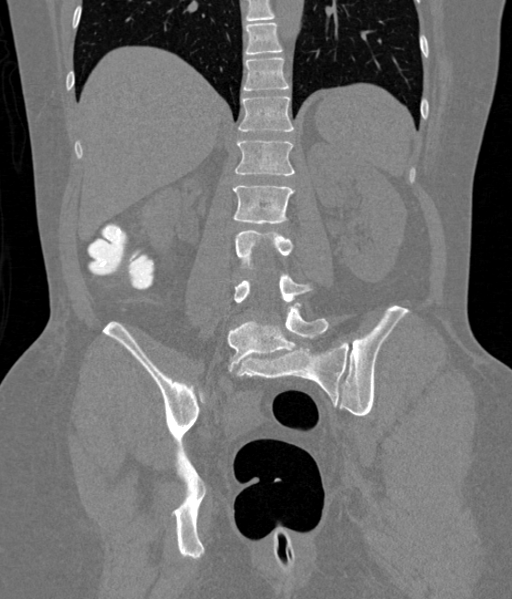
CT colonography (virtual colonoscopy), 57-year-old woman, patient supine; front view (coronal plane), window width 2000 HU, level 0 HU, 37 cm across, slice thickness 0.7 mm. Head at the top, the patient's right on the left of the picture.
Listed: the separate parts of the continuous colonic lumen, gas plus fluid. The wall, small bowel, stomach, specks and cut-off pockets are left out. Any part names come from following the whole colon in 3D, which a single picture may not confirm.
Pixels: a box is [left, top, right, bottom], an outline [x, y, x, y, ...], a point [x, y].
Colon lumen: 4 pieces.
1. Ascending colon, on the patient's right: [88, 224, 126, 275]; 2.3 cm wide; filled with fluid, tagged (870 HU).
2. Ascending colon, on the patient's right: [127, 250, 153, 289]; 1.4 cm wide; filled with fluid, contrast-tagged, about 830 HU.
3. Rectum: [234, 440, 323, 538]; 4.6 cm wide; gas, with bright residue at its wall.
4. Sigmoid colon, on the patient's left: [273, 391, 317, 429]; 2.6 cm wide; filled with gas.